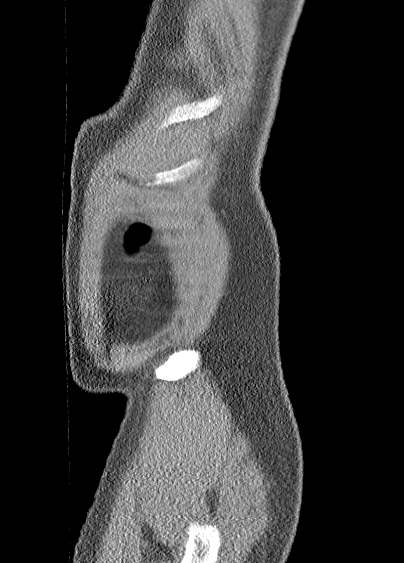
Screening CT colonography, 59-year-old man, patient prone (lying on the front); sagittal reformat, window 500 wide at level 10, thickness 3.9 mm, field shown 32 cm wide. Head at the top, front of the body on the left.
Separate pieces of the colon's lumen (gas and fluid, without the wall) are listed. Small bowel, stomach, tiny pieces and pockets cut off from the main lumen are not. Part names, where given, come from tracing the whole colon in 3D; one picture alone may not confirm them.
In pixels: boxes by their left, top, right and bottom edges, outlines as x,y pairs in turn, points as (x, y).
The plane lies 16 cm right of the midline. One piece of colon lumen.
1. Transverse colon near the right colic (hepatic) flexure: (l=128, t=226, r=147, b=244); 1.1 cm wide; filled with gas.